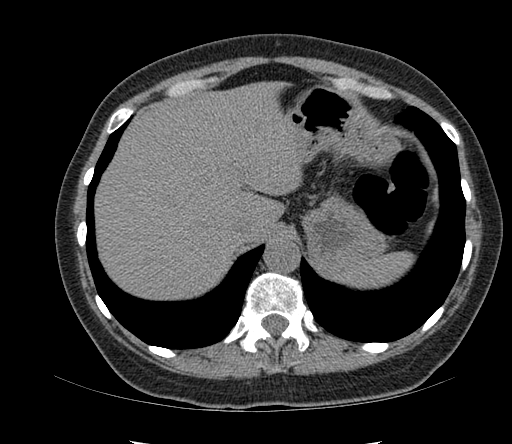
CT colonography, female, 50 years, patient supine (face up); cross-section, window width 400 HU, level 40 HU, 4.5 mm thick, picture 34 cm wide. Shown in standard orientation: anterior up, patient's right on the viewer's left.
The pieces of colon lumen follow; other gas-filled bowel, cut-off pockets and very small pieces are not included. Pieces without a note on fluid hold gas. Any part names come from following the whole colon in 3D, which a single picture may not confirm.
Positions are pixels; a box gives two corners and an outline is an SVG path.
The slice lies about 17 cm above the top of the iliac crests. One piece of colon lumen.
Splenic flexure, on the patient's left, at outline M405 154L413 159L424 179L423 186H413L424 193L422 208L419 215L411 220L400 216L403 224L401 229L389 231L375 221L370 211L357 198L355 189L361 179L371 177L386 184L384 195L389 196L397 189L393 180L396 163Z: 2.0 cm wide.